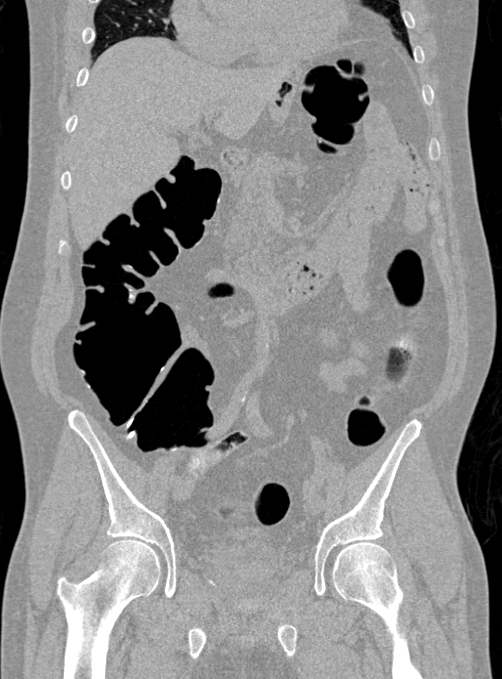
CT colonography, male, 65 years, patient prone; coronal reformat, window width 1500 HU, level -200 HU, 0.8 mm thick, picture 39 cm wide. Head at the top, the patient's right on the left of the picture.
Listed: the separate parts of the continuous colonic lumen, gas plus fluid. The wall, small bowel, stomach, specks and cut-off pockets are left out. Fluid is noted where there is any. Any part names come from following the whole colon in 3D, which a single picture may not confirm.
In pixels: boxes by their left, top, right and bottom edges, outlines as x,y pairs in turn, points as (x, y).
Colon lumen: 8 pieces.
1. Stretch from the hepatic flexure to the cecum-ascending junction, on the patient's right: outline (184,156,194,170,217,173,219,193,190,247,162,227,177,248,168,264,150,249,158,265,151,276,120,264,143,283,138,288,122,283,127,302,149,292,154,299,146,315,159,303,168,306,180,344,140,404,116,425,74,354,74,344,82,344,76,335,96,324,80,323,86,291,105,291,100,284,85,284,82,267,96,265,84,262,84,253,96,242,111,243,103,234,120,215,139,227,133,207,151,190,165,209,155,185,162,178,174,183,171,171); 6.3 cm wide; gas, with bright residue at its wall.
2. Cecum, on the patient's right: outline (190,348,200,352,213,373,211,383,203,388,208,392,205,403,212,416,211,425,197,432,204,432,206,441,201,446,174,443,168,448,144,451,139,447,137,430,129,429,180,355); 4.5 cm wide; gas-filled; some tagged residue lies along the wall.
3. Sigmoid colon, near the midline: (l=257, t=483, r=289, b=523); 2.3 cm wide.
4. Transverse colon near the left colic (splenic) flexure, on the patient's left: (l=302, t=66, r=368, b=143); 3.7 cm wide.
5. Transverse colon, on the patient's left: (l=319, t=144, r=334, b=152); 0.5 cm wide.
6. Left colic (splenic) flexure, on the patient's left: (l=337, t=60, r=351, b=72); 0.8 cm wide.
7. Junction of the sigmoid and descending colon, on the patient's left: (l=348, t=410, r=383, b=444); 2.5 cm wide.
8. Descending colon, on the patient's left: (l=388, t=250, r=423, b=304); 2.6 cm wide.